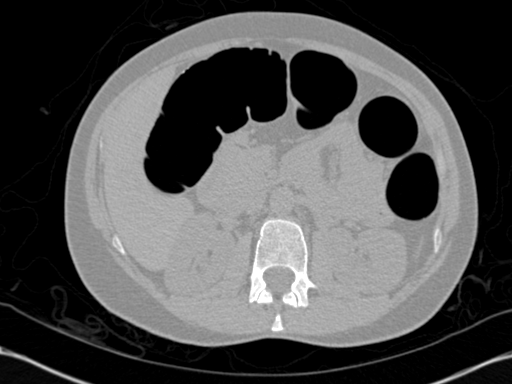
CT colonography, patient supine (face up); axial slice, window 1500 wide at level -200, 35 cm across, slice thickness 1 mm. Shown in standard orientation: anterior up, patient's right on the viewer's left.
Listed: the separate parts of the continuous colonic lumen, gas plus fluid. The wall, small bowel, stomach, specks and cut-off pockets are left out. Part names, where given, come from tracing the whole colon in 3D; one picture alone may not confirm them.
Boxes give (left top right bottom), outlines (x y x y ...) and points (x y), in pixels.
Level: about 9 cm above the top of the iliac crests. The open lumen of the colon shows in 4 places.
1. Transverse colon running into the right colic (hepatic) flexure, on the patient's right: outline (232 48 266 49 269 56 272 52 278 54 285 64 285 108 273 119 259 121 252 118 251 108 246 105 247 119 241 126 225 132 217 124 214 128 221 138 203 173 190 186 181 183 181 191 165 191 149 179 144 163 149 157 146 146 151 132 164 114 165 98 176 80 193 65); 4.5 cm wide; gas-filled, no fluid.
2. Transverse colon, on the patient's left: (290 51 356 128); 3.9 cm wide; filled with gas.
3. Transverse colon, on the patient's left: (359 97 416 156); 3.8 cm wide; gas-filled, no fluid.
4. Descending colon, on the patient's left: (387 153 437 219); 3.5 cm wide; filled with gas.